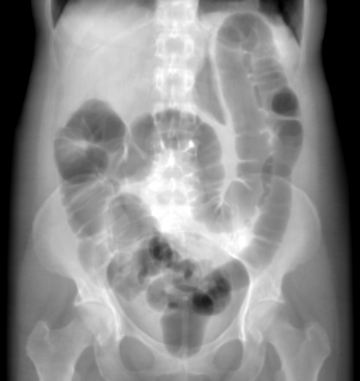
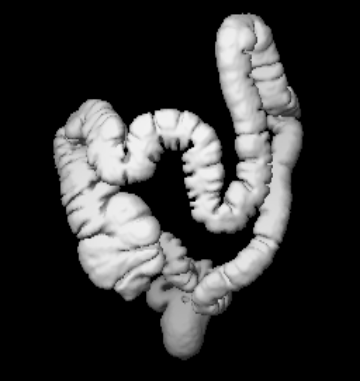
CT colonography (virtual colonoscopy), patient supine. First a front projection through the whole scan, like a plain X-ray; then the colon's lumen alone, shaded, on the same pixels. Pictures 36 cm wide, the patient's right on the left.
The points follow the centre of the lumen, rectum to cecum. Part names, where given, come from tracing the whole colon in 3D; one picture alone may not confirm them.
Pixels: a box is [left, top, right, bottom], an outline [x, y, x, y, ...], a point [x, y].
Rectum: [179, 350] -> [175, 316] -> [160, 299] -> [159, 288].
Upper rectum or lowest sigmoid colon: [159, 288] -> [190, 275] -> [164, 255].
Sigmoid colon: [164, 255] -> [159, 243] -> [174, 265] -> [183, 279] -> [205, 269] -> [217, 290] -> [204, 304] -> [219, 284] -> [250, 265] -> [256, 258].
Junction of the sigmoid and descending colon: [256, 258] -> [270, 225] -> [277, 190] -> [276, 170].
Descending colon: [276, 170] -> [290, 138] -> [284, 113] -> [281, 102] -> [265, 71] -> [259, 42].
Splenic flexure: [259, 42] -> [237, 28] -> [233, 46].
Transverse colon: [233, 46] -> [236, 84] -> [248, 122] -> [258, 159] -> [248, 196] -> [220, 220] -> [204, 188] -> [206, 148] -> [178, 127] -> [145, 143] -> [123, 170] -> [107, 139] -> [107, 133].
Hepatic flexure: [107, 133] -> [90, 119] -> [68, 145].
Ascending colon: [68, 145] -> [80, 172] -> [90, 199].
Cecum-ascending junction: [90, 199] -> [116, 226].
Cecum: [116, 226] -> [129, 259].
The colon measures 156 cm along its middle. Gas 1,330 mL, fluid 50 mL. Widest in the cecum-ascending junction, 3.9 cm. The splenic flexure is 14 cm and the hepatic flexure 5 cm above the iliac crests. The transverse colon dips 5 cm below the iliac crests.